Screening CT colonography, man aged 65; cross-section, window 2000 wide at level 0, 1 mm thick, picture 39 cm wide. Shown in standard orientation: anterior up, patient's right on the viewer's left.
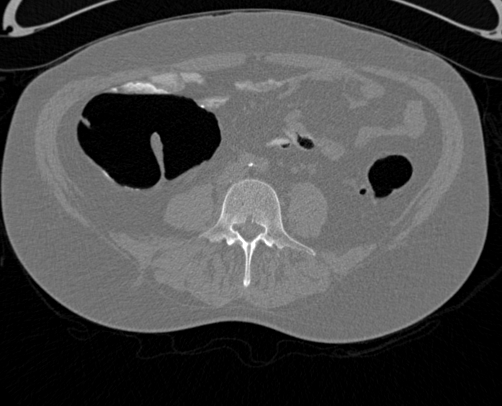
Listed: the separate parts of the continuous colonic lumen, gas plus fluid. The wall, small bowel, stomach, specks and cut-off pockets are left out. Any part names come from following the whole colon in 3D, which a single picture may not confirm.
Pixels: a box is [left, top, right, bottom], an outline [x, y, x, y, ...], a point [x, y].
Position: prone, as the fluid layers on the anterior side.
Level: at the top of the iliac crests. 2 separate pieces of colon lumen.
Cecum near the ascending colon, on the patient's right, at [78, 84, 220, 187]: 5.0 cm wide, fluid fills about 5%, tagged bright, near 340 HU, up to 9 mm deep, fluid at [106, 84, 177, 95]. Descending colon near the sigmoid colon, on the patient's left, at [369, 156, 411, 196]: 2.5 cm wide, gas only.